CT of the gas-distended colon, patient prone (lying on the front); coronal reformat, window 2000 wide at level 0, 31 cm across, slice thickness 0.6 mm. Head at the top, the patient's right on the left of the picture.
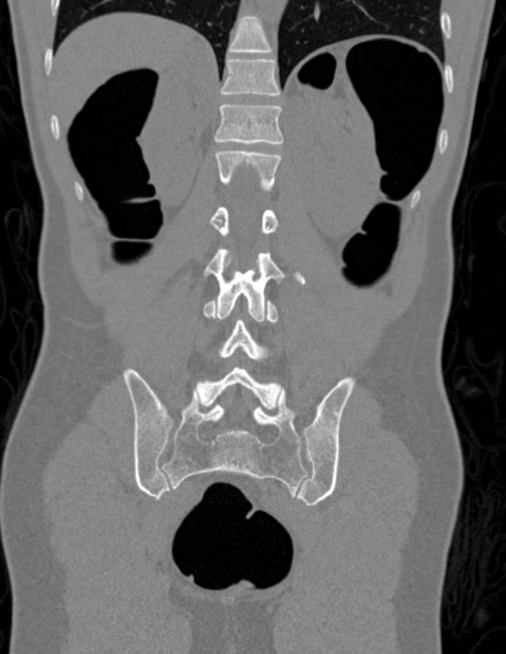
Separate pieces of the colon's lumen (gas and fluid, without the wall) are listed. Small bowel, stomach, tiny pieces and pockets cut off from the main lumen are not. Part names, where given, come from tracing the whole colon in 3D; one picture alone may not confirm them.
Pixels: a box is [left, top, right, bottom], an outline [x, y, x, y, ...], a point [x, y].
The open lumen of the colon shows in 5 places.
1. Colon, on the patient's right: outline [139, 69, 152, 70, 157, 76, 151, 105, 134, 137, 148, 172, 146, 183, 152, 185, 154, 194, 123, 201, 158, 201, 161, 224, 150, 238, 117, 237, 75, 165, 68, 134, 75, 117, 100, 86, 118, 74]; 4.0 cm wide; no fluid.
2. Colon, on the patient's right: [114, 241, 149, 260]; 1.2 cm wide; gas only.
3. Colon, near the midline: [173, 483, 291, 589]; 4.7 cm wide; no fluid.
4. Colon, on the patient's left: [343, 204, 399, 285]; 2.7 cm wide; gas-filled, no fluid.
5. Colon, on the patient's left: outline [377, 39, 394, 40, 427, 54, 434, 61, 441, 82, 441, 114, 427, 169, 407, 194, 396, 200, 381, 188, 382, 176, 388, 172, 382, 169, 377, 154, 374, 121, 346, 64, 354, 46]; 4.9 cm wide; no fluid.